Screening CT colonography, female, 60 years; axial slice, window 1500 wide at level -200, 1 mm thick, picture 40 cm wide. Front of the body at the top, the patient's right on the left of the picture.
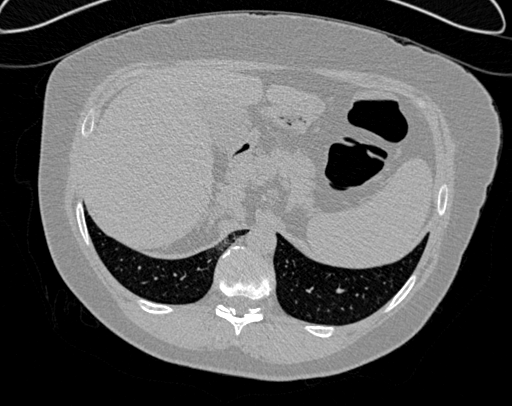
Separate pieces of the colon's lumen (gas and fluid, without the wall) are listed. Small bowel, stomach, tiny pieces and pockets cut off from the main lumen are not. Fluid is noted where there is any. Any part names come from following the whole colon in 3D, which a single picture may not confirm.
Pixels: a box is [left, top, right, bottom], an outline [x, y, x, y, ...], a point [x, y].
Position: prone (face down), as the fluid layers on the front side.
The slice lies about 16 cm above the iliac crests. 2 separate pieces of colon lumen.
| Part | Side | Place | Width | Content |
| --- | --- | --- | --- | --- |
| descending colon near the left colic (splenic) flexure | on the patient's left | outline [345, 138, 359, 144, 379, 148, 386, 153, 386, 156, 383, 157, 367, 148, 365, 152, 370, 158, 375, 158, 383, 163, 381, 168, 360, 184, 343, 186, 344, 189, 338, 189, 330, 184, 332, 181, 325, 171, 329, 151, 333, 144, 348, 147, 356, 144] | 3.1 cm | gas |
| left colic (splenic) flexure running into the transverse colon | on the patient's left | outline [370, 85, 383, 86, 387, 93, 395, 97, 397, 108, 407, 125, 404, 136, 398, 141, 388, 140, 349, 121, 348, 113, 356, 102, 356, 95, 365, 93] | 3.3 cm | 20% of it is fluid, untagged (30 HU), up to 13 mm deep, fluid at [355, 85, 395, 101] |